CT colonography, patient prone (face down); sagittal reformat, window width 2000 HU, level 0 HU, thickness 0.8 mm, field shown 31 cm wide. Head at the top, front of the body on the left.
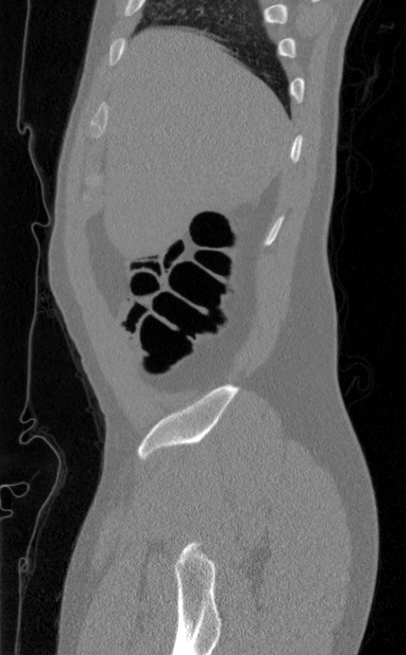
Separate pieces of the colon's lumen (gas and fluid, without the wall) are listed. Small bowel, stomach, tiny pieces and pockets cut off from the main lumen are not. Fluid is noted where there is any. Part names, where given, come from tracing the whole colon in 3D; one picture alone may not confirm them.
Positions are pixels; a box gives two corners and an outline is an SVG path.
The plane lies 11 cm right of the midline. 3 separate pieces of colon lumen.
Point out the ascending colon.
x1=190 y1=213 x2=232 y2=247, 2.5 cm wide; ascending colon near the cecum, x1=195 y1=251 x2=229 y2=275, 1.5 cm wide.
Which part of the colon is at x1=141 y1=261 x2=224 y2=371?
Cecum near the ascending colon, 2.6 cm wide.